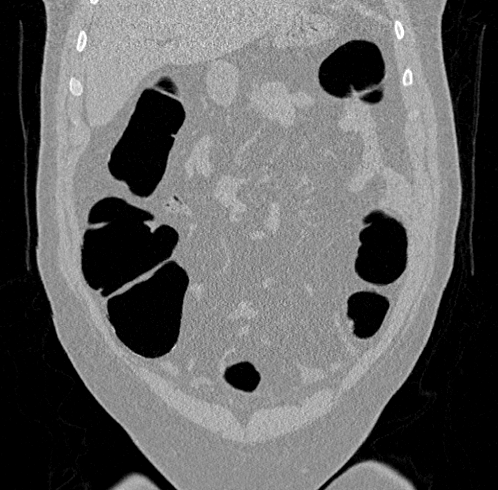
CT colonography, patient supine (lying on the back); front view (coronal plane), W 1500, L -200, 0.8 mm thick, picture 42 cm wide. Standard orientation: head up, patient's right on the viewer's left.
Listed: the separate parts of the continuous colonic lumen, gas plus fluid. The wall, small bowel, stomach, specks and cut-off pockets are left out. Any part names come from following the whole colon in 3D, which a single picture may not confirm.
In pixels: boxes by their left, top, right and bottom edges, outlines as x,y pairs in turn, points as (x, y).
9 separate pieces of colon lumen.
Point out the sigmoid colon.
Near the midline, (l=225, t=362, r=259, b=390), 2.2 cm wide, filled with gas; on the patient's left, (l=347, t=292, r=388, b=337), 2.9 cm wide, gas-filled, no fluid; on the patient's left, (l=355, t=212, r=406, b=283), 4.0 cm wide, gas only.
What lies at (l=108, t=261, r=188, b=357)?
Cecum, 5.5 cm wide, gas only.
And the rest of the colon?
Ascending colon, on the patient's right, outline (104,198,120,198,151,215,151,219,142,222,151,233,167,225,177,234,168,257,106,295,102,294,102,287,95,289,89,285,82,268,86,231,102,228,109,222,89,221,91,209), 5.0 cm wide, no fluid.
Transverse colon running into the right colic (hepatic) flexure, on the patient's right, outline (146,89,177,101,184,118,176,132,170,133,173,141,160,179,147,196,140,196,124,179,111,173,108,163), 4.4 cm wide, gas only.
Right colic (hepatic) flexure, on the patient's right, (l=158, t=80, r=173, b=93), 0.6 cm wide, no fluid.
Left colic (splenic) flexure, on the patient's left, (l=319, t=40, r=383, b=97), 3.6 cm wide, filled with gas.
Descending colon near the left colic (splenic) flexure, on the patient's left, (l=362, t=90, r=381, b=102), 0.9 cm wide, gas-filled, no fluid.